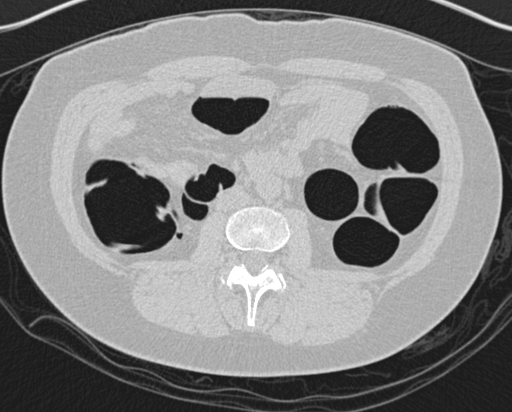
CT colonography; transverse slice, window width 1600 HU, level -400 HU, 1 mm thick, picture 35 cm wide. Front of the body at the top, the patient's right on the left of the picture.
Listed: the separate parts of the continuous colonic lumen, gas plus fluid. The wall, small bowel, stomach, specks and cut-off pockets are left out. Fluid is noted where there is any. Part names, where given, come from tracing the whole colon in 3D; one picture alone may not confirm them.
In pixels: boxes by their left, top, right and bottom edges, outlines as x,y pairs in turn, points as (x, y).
Position: prone (face down), as the fluid layers on the anterior side.
Level: about 6 cm above the top of the iliac crests. Colon lumen: 7 pieces.
1. Colonic loop, on the patient's right: (l=85, t=160, r=175, b=252); 4.4 cm wide.
2. Colonic loop, near the midline: (l=192, t=75, r=278, b=133); 3.8 cm wide; about 45% fluid, untagged (30 HU), up to 18 mm deep, fluid at (l=197, t=75, r=278, b=100).
3. Colonic loop, on the patient's left: (l=305, t=169, r=357, b=219); 3.4 cm wide.
4. Colonic loop, on the patient's left: (l=333, t=217, r=398, b=266); 3.3 cm wide.
5. Colonic loop, on the patient's left: (l=352, t=107, r=438, b=172); 3.8 cm wide.
6. Colonic loop, on the patient's left: (l=365, t=184, r=374, b=213); 0.7 cm wide.
7. Colonic loop, on the patient's left: (l=380, t=178, r=437, b=233); 3.1 cm wide.